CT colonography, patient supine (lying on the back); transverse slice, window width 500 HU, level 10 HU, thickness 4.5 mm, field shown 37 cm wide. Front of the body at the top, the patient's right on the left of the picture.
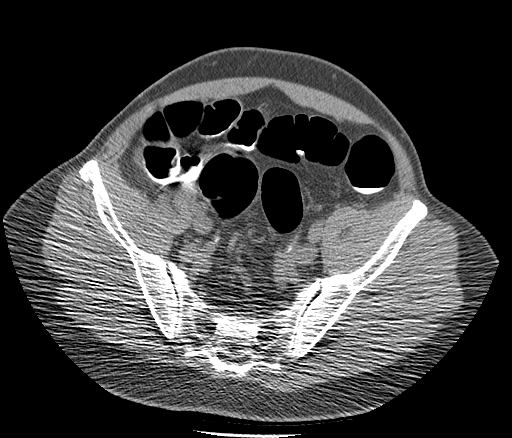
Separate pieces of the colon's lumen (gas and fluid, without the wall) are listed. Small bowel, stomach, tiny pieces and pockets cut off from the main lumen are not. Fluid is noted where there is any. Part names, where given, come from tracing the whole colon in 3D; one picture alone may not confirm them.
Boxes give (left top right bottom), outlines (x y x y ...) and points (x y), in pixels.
Height: about 8 cm below the top of the iliac crests. 6 separate pieces of colon lumen.
| Part | Side | Place | Width | Content |
| --- | --- | --- | --- | --- |
| cecum | on the patient's right | (146 114 167 136) | 1.3 cm | gas |
| cecum | on the patient's right | (165 102 201 134) | 2.0 cm | gas |
| sigmoid colon | near the midline | (200 155 257 215) | 2.8 cm | gas-filled; some tagged residue lies along the wall |
| sigmoid colon | on the patient's left | (259 115 347 163) | 2.3 cm | gas |
| sigmoid colon | near the midline | (262 168 301 231) | 2.7 cm | gas |
| sigmoid colon | on the patient's left | (345 137 392 192) | 3.1 cm | 5% of it is fluid, contrast-tagged, about 940 HU, up to 5 mm deep, fluid at (356 186 381 192) |
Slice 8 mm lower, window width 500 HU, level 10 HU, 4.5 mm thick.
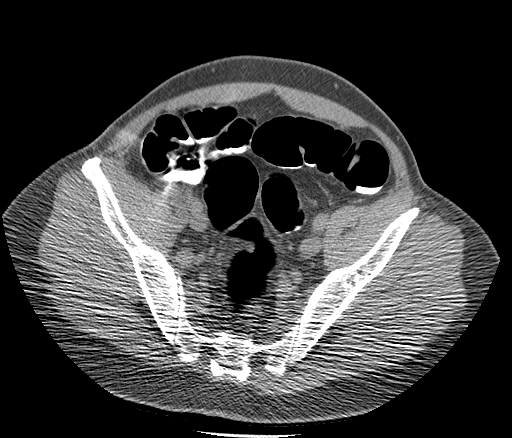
The open lumen of the colon shows in 6 places.
| Part | Side | Place | Width | Content |
| --- | --- | --- | --- | --- |
| sigmoid colon | near the midline | (205 157 257 226) | 3.1 cm | gas |
| upper rectum or lowest sigmoid colon | near the midline | outline (261 243 265 243 270 251 270 263 265 268 266 270 262 272 261 279 258 282 260 283 259 285 254 287 258 289 240 294 240 296 244 297 238 298 241 297 234 294 231 290 234 279 232 276 237 266 237 260 241 255 246 253 252 256) | 2.0 cm | gas |
| upper rectum or lowest sigmoid colon | near the midline | (235 222 259 237) | 1.1 cm | gas |
| sigmoid colon | on the patient's left | outline (285 117 320 123 350 138 338 158 342 160 352 147 342 177 333 170 319 168 315 161 306 161 307 150 301 143 297 145 301 158 297 165 280 165 254 151 256 132 265 123) | 3.0 cm | gas, with bright residue at its wall |
| sigmoid colon | near the midline | (262 178 296 230) | 2.3 cm | gas |
| sigmoid colon | on the patient's left | (345 142 387 192) | 2.2 cm | fluid fills about 10%, contrast-tagged, about 970 HU, up to 6 mm deep, fluid at (356 184 381 192) |
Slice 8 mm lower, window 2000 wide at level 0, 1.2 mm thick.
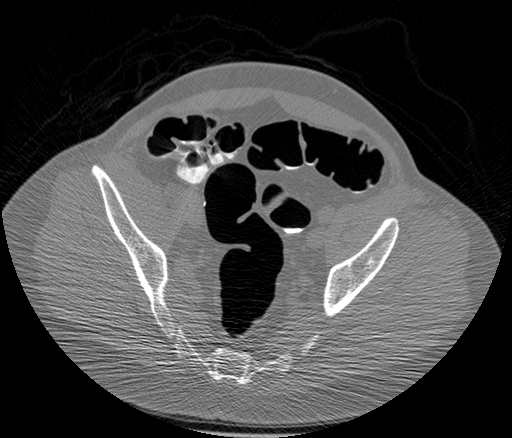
The open lumen of the colon shows in 5 places.
| Part | Side | Place | Width | Content |
| --- | --- | --- | --- | --- |
| sigmoid colon near the rectum | near the midline | outline (228 164 240 164 254 177 255 200 235 222 240 224 256 213 277 234 282 247 282 264 274 278 273 297 262 308 265 309 261 315 244 321 250 324 243 326 246 329 240 333 227 331 229 327 221 321 225 298 221 297 220 267 230 250 250 252 251 246 213 237 205 208 209 177) | 3.8 cm | gas, with bright residue at its wall |
| sigmoid colon | near the midline | (248 120 302 169) | 2.5 cm | gas, with bright residue at its wall |
| sigmoid colon | near the midline | (262 185 280 203) | 0.8 cm | gas |
| sigmoid colon | near the midline | (270 198 309 233) | 2.2 cm | about 10% fluid, contrast-tagged, about 1520 HU, up to 5 mm deep, fluid at (283 227 302 233) |
| sigmoid colon | on the patient's left | outline (301 123 346 137 347 145 353 139 361 141 357 152 359 155 366 147 367 152 377 150 383 161 377 180 372 183 367 178 365 187 355 192 333 179 333 170 329 175 320 172 316 168 318 157 312 161 306 160 307 142) | 2.4 cm | gas-filled; some tagged residue lies along the wall |